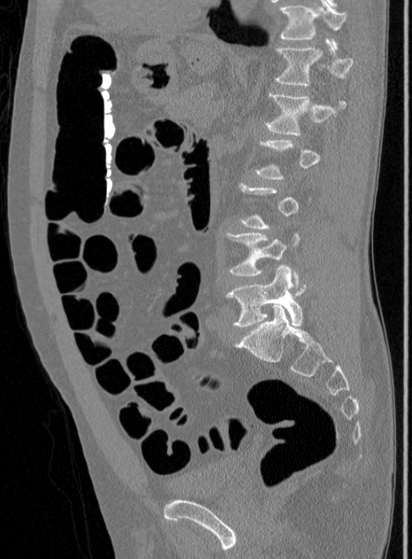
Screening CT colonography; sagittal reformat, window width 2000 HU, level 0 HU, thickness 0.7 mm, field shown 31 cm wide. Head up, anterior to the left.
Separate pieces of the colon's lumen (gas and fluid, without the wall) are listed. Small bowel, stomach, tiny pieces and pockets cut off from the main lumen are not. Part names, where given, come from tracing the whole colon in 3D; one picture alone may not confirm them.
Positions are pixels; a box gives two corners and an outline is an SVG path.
The fluid lies against the posterior wall of the bowel, so the patient is supine (face up).
The plane lies 2 cm left of the midline. Colon lumen: 7 pieces.
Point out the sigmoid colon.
x1=127 y1=352 x2=153 y2=379, 1.7 cm wide, no fluid; outline M151 382H162L164 389L173 397V400L161 409H158L145 400L142 396L138 394L134 387L146 385L147 383Z, 1.6 cm wide, gas-filled, no fluid; x1=199 y1=437 x2=207 y2=452, 0.6 cm wide, gas only; x1=210 y1=429 x2=222 y2=449, 0.6 cm wide, gas only; outline M233 419L238 421L242 428L244 429V433L239 439L235 449L231 446L232 443L229 433L230 422Z, 1.1 cm wide, gas-filled, no fluid.
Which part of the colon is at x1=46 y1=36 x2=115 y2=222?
Transverse colon, 4.2 cm wide, fluid fills about 10%, tagged (1270 HU), fluid at x1=97 y1=73 x2=114 y2=192.
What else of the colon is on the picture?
Rectum near the sigmoid colon, outline M267 380H279L315 403L330 417L334 430V446L328 455L272 485L264 482L261 463L272 448L286 442L273 431L291 428L296 422L284 418L270 423L255 414L248 394L258 383Z, 3.3 cm wide, gas only.